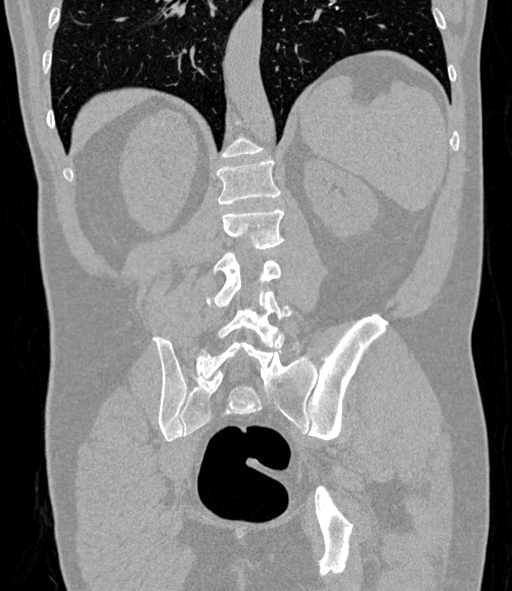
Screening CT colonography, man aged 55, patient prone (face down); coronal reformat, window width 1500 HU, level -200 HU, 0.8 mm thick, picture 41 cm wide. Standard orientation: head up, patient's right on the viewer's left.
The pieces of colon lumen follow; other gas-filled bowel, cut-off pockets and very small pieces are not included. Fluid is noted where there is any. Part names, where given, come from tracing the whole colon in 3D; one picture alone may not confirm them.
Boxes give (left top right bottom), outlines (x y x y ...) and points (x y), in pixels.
One piece of colon lumen.
1. Rectum near the sigmoid colon, near the midline: (198 426 289 521); 4.6 cm wide.